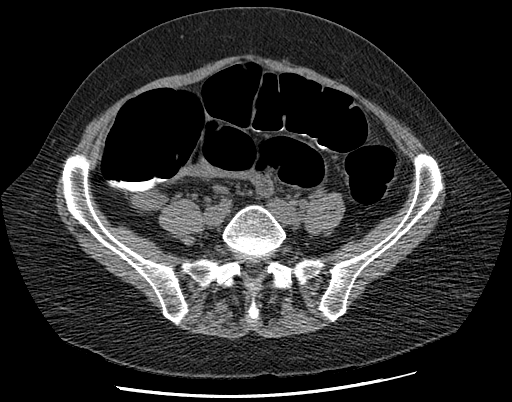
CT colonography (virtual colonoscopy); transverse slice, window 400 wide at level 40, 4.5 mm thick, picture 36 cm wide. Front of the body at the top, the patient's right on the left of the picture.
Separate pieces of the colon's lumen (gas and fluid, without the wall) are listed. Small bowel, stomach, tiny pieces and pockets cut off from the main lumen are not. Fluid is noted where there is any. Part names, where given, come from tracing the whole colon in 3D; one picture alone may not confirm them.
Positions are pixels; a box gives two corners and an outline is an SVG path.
Position: supine (lying on the back), as the fluid layers on the back side.
Height: about 3 cm below the top of the iliac crests. 6 separate pieces of colon lumen.
| Part | Side | Place | Width | Content |
| --- | --- | --- | --- | --- |
| ascending colon near the cecum | on the patient's right | x1=103 y1=89 x2=202 y2=190 | 4.6 cm | 5% of it is fluid, tagged (440 HU), fluid at x1=107 y1=175 x2=166 y2=190 |
| transverse colon | near the midline | outline M237 65L244 77L259 76L249 101L244 125L214 116L206 107L209 90L207 86L204 89L206 83L218 73Z | 3.0 cm | gas |
| sigmoid colon | near the midline | x1=205 y1=128 x2=252 y2=169 | 2.8 cm | gas |
| transverse colon | on the patient's left | outline M284 74L319 85L321 94L327 88L350 97L346 109L357 108L366 125L361 143L344 151L321 144L318 135L288 129V114L284 109L279 116V128H256L254 121L265 76H274L275 91L280 95Z | 3.1 cm | gas |
| sigmoid colon | on the patient's left | x1=267 y1=138 x2=322 y2=185 | 2.6 cm | gas |
| sigmoid-descending junction | on the patient's left | x1=346 y1=147 x2=394 y2=202 | 2.8 cm | gas |